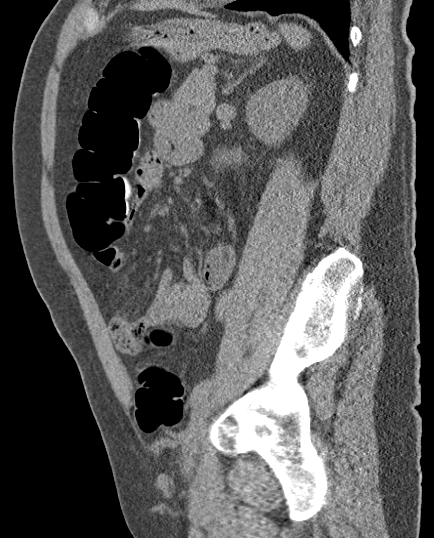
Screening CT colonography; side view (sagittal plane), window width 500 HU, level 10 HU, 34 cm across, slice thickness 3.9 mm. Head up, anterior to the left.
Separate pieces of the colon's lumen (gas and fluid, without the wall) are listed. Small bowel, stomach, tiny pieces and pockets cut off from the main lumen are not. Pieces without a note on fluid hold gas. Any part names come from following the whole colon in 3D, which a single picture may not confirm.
Boxes give (left top right bottom), outlines (x y x y ...) and points (x y), in pixels.
Position: supine (lying on the back), as the fluid layers on the back side.
The plane lies 5 cm left of the midline. 3 separate pieces of colon lumen.
Transverse colon near the splenic flexure at outline (146 49 165 61 168 81 162 90 147 92 141 117 131 117 137 142 129 167 111 174 129 185 128 211 102 220 110 229 120 225 122 232 101 248 87 249 75 237 68 199 87 202 79 185 107 182 75 175 76 154 97 153 80 142 85 115 99 114 90 108 91 93 107 79 104 72 113 58 131 52 148 63): 3.7 cm wide, under 5% fluid, tagged bright, near 270 HU, up to 7 mm deep, fluid at (122 179 130 203) and (125 205 128 213). Sigmoid colon at (136 370 181 429): 2.4 cm wide. Sigmoid colon at (152 332 168 343): 0.7 cm wide.